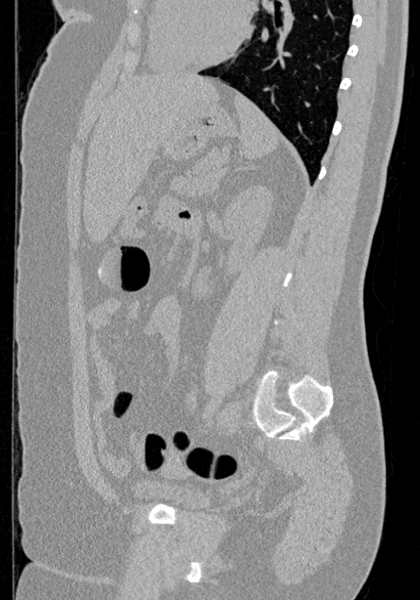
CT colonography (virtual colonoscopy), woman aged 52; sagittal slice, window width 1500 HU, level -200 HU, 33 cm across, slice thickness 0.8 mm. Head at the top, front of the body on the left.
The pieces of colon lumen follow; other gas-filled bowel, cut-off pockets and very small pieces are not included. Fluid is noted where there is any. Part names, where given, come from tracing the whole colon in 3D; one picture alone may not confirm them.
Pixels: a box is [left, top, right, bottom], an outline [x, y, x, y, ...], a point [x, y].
Patient prone: fluid settles along the anterior wall.
The plane lies 5 cm left of the midline. 5 separate pieces of colon lumen.
Transverse colon at [98, 244, 149, 291]: 3.4 cm wide, 45% of it is fluid, not tagged, about 10 HU, up to 20 mm deep, fluid at [98, 244, 122, 291]. Sigmoid colon at outline [149, 434, 159, 436, 165, 445, 163, 448, 161, 446, 160, 447, 159, 452, 162, 458, 160, 465, 151, 469, 146, 464, 141, 465, 137, 463, 134, 460, 133, 452, 130, 448, 130, 445, 141, 444, 143, 440, 145, 443]: 1.8 cm wide, about 35% fluid, untagged (40 HU), up to 13 mm deep, fluid at [130, 440, 146, 465]. Sigmoid colon at [174, 432, 188, 448]: 0.9 cm wide. Sigmoid colon at [187, 448, 212, 477]: 1.7 cm wide. Sigmoid colon at [215, 456, 235, 478]: 1.4 cm wide.